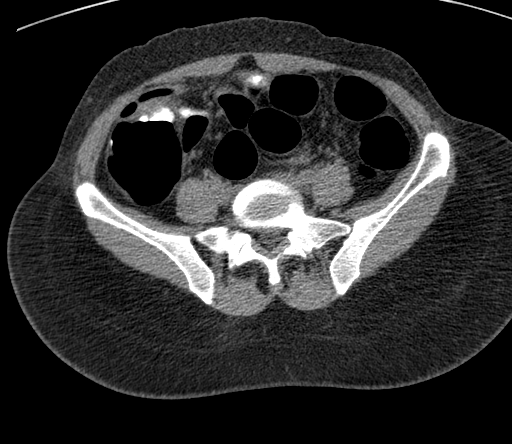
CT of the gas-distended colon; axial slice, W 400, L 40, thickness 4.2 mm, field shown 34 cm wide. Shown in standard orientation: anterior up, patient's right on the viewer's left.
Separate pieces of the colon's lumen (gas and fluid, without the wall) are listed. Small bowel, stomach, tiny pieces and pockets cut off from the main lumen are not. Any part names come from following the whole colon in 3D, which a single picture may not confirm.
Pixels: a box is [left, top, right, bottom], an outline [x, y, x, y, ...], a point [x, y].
Patient prone (face down): fluid settles along the anterior wall.
Height: about 3 cm below the iliac crests. The open lumen of the colon shows in 6 places.
| Part | Side | Place | Width | Content |
| --- | --- | --- | --- | --- |
| cecum near the ascending colon | on the patient's right | [110, 115, 179, 202] | 4.2 cm | about 5% fluid, tagged bright, near 480 HU, up to 7 mm deep, fluid at [137, 115, 171, 124] |
| sigmoid colon | near the midline | [215, 132, 255, 177] | 2.6 cm | gas-filled, no fluid |
| sigmoid colon | near the midline | [251, 110, 299, 150] | 2.4 cm | gas only |
| sigmoid colon | on the patient's left | [271, 77, 315, 112] | 2.3 cm | filled with gas |
| sigmoid colon | on the patient's left | [337, 78, 383, 117] | 2.4 cm | gas only |
| sigmoid-descending junction | on the patient's left | [361, 118, 407, 167] | 2.6 cm | gas-filled, no fluid |